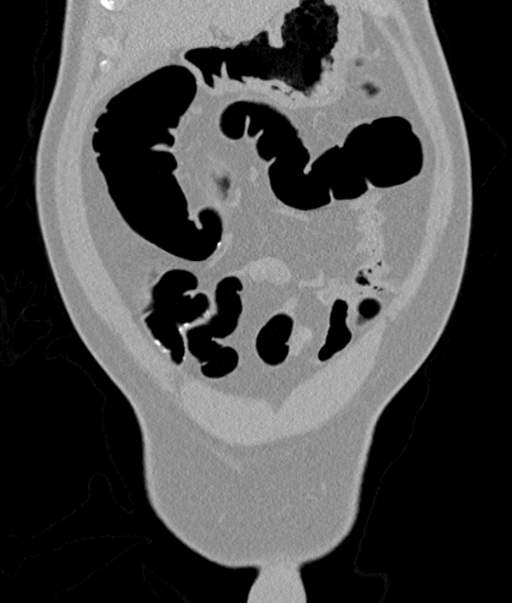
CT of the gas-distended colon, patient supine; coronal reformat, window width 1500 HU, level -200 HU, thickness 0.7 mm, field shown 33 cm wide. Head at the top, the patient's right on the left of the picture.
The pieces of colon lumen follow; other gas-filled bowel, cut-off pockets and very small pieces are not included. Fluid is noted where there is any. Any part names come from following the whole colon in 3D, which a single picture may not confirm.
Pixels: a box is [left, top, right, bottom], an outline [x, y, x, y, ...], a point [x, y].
Colon lumen: 4 pieces.
1. Transverse colon running into the right colic (hepatic) flexure, on the patient's right: outline [171, 65, 190, 72, 195, 92, 178, 116, 177, 124, 166, 129, 173, 137, 172, 144, 157, 142, 149, 149, 170, 153, 174, 158, 176, 166, 170, 173, 185, 199, 188, 221, 200, 230, 201, 212, 212, 211, 219, 218, 221, 231, 215, 248, 200, 260, 171, 253, 129, 225, 110, 194, 97, 158, 101, 153, 93, 146, 94, 134, 99, 131, 97, 120, 108, 111, 111, 99, 152, 72]; 4.2 cm wide.
2. Cecum, on the patient's right: outline [174, 270, 189, 272, 196, 279, 196, 286, 186, 289, 181, 294, 183, 297, 189, 295, 193, 299, 197, 294, 202, 294, 207, 302, 207, 307, 196, 318, 183, 323, 175, 322, 183, 346, 181, 361, 178, 363, 173, 359, 171, 349, 155, 337, 146, 320, 154, 310, 154, 287, 165, 273]; 2.1 cm wide; gas, with bright residue at its wall.
3. Transverse colon, on the patient's left: outline [236, 102, 266, 105, 284, 116, 308, 154, 302, 169, 305, 175, 322, 154, 335, 146, 343, 147, 356, 127, 399, 116, 407, 121, 419, 142, 419, 171, 404, 182, 386, 187, 379, 187, 365, 177, 366, 189, 354, 198, 337, 199, 329, 188, 329, 201, 311, 209, 285, 204, 275, 194, 269, 175, 277, 158, 266, 160, 258, 151, 257, 143, 264, 130, 250, 135, 248, 114, 241, 136, 228, 136, 222, 129, 222, 115]; 4.2 cm wide.
4. Junction of the sigmoid and descending colon, on the patient's left: [359, 299, 378, 318]; 1.1 cm wide.